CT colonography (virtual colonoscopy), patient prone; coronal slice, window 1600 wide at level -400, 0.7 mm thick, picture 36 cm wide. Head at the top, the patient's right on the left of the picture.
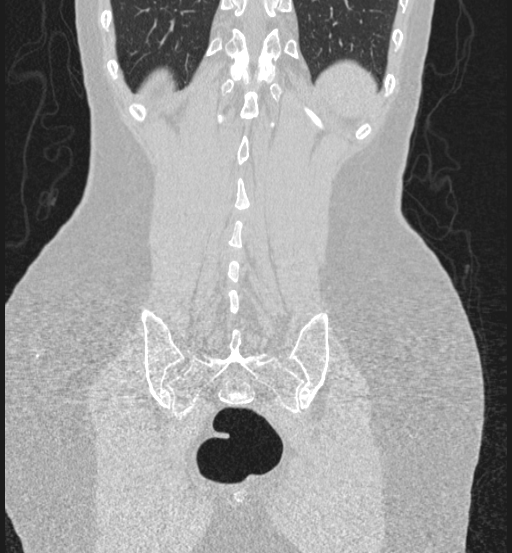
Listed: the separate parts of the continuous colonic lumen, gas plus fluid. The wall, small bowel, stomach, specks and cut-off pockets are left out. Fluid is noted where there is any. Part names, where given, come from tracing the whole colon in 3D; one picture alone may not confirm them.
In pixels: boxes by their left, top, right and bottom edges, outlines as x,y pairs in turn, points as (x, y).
One piece of colon lumen.
1. Rectum near the sigmoid colon, near the midline: (l=197, t=408, r=282, b=483); 3.6 cm wide.